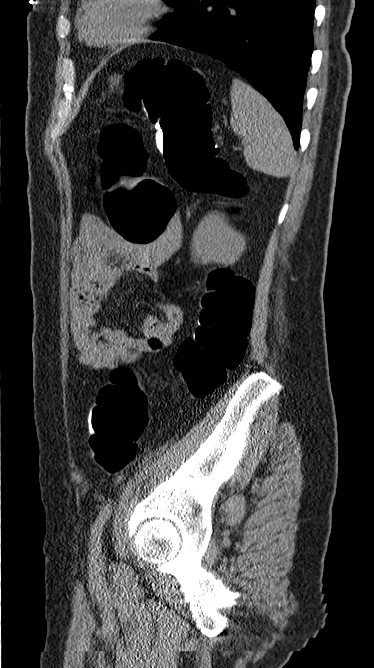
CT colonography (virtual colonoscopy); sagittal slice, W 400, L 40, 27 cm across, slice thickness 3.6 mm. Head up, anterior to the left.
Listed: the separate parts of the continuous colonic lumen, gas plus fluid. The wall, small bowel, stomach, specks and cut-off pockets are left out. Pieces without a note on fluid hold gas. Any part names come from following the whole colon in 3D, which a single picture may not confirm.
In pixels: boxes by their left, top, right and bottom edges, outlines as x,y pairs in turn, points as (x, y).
Patient prone (face down): fluid settles along the front wall.
The plane lies 7 cm left of the midline. 5 separate pieces of colon lumen.
Sigmoid colon near the descending colon at (l=90, t=373, r=145, b=471): 3.1 cm wide, gas-filled; some tagged residue lies along the wall. Left colic (splenic) flexure running into the transverse colon at (l=102, t=126, r=145, b=174): 2.7 cm wide. Transverse colon at (l=105, t=181, r=175, b=242): 3.6 cm wide. Descending colon running into the left colic (splenic) flexure at outline (155,60,160,60,164,68,171,61,179,62,203,81,208,97,201,106,209,106,208,130,216,149,212,157,242,179,243,191,232,194,195,190,181,184,172,174,156,138,156,123,163,118,150,118,142,96,134,103,128,97,128,75,138,64): 3.9 cm wide, under 5% fluid, tagged bright, near 950 HU, up to 6 mm deep, fluid at (l=156, t=122, r=163, b=151). Descending colon at outline (219,271,229,274,225,283,241,277,252,287,249,328,237,365,224,365,223,381,205,394,196,394,190,390,176,360,187,340,204,348,197,340,197,329,212,326,200,320,201,313,211,308,202,300,218,290,210,286,210,278): 3.0 cm wide.